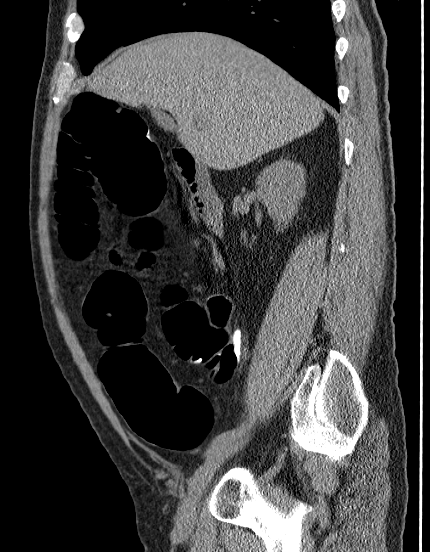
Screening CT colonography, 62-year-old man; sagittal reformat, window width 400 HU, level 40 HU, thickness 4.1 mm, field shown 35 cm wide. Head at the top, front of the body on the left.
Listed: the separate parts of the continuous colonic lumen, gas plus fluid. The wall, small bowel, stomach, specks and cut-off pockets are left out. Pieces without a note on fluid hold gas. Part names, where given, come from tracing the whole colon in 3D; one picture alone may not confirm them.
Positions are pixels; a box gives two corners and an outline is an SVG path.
The fluid lies against the posterior wall of the bowel, so the patient is supine (face up).
The plane lies 6 cm right of the midline. The open lumen of the colon shows in 12 places.
| Part | Place | Width | Content |
| --- | --- | --- | --- |
| transverse colon | outline M59 193L61 195L90 199L93 202L95 216L92 222L75 217L74 215L59 212L56 207L57 196Z | 1.8 cm | gas |
| transverse colon running into the hepatic flexure | outline M62 134L67 136L74 143L76 149L80 153L86 168L71 166L70 164L58 162L60 158L58 155V148L60 137Z | 1.6 cm | gas |
| transverse colon near the hepatic flexure | outline M59 181L68 182L69 184L87 188L90 191V195H80L74 194L73 192L59 190Z | 0.8 cm | gas |
| transverse colon | outline M58 216L71 220L73 223L82 227H90L91 229L96 230V237L93 245L88 249H83L81 252L83 253L79 256L78 254L74 256V254L69 251L62 241L63 236L61 226L63 223Z | 2.2 cm | gas |
| transverse colon near the hepatic flexure | outline M61 168H67L81 174H88L90 176L89 184L60 177Z | 0.9 cm | gas |
| hepatic flexure running into the ascending colon | outline M85 94L114 103L112 113L122 114L128 111L136 114L145 125L146 130L142 136L156 148L161 163L160 172L164 179L163 194L150 211H123L121 202L112 200L91 166L90 162L94 158L91 153L85 152L83 146L86 142L82 138L76 139L78 131L75 126L66 119L68 130L63 128L64 120L72 112L77 98Z | 5.1 cm | gas |
| sigmoid colon | x1=84 y1=272 x2=145 y2=344 | 3.1 cm | gas |
| sigmoid colon | outline M137 345L166 372L174 395L187 387L206 400L211 423L196 444L170 448L152 442L136 432L118 408L103 381L100 365L109 351Z | 4.8 cm | gas |
| ascending colon | x1=133 y1=224 x2=154 y2=243 | 1.4 cm | gas |
| cecum | outline M183 303L195 305L202 312L206 327L223 334L221 346L207 358L203 356L196 358L195 352L184 358L175 348L179 344L172 343L167 336L163 317Z | 3.2 cm | gas |
| cecum near the ascending colon | x1=165 y1=289 x2=183 y2=302 | 0.9 cm | gas |
| cecum | outline M230 340H238L239 342L238 359L235 360L234 365L230 368L229 375L225 376L224 378H220L219 373L221 366L223 364L224 351L229 345L231 348H233L235 344L233 342H230Z | 1.3 cm | fluid fills about 30%, tagged bright, near 820 HU, up to 8 mm deep, fluid at x1=230 y1=340 x2=239 y2=359 |